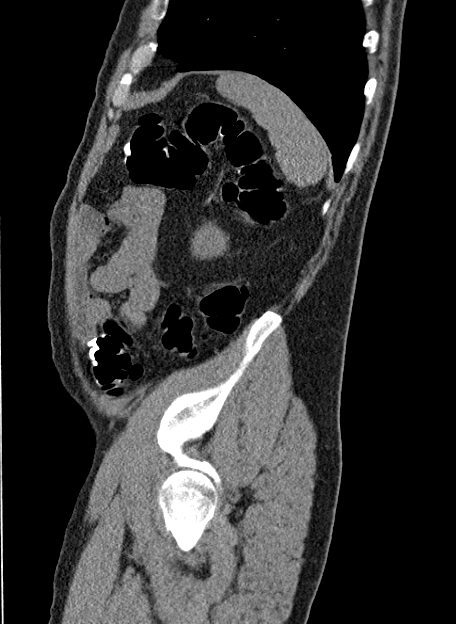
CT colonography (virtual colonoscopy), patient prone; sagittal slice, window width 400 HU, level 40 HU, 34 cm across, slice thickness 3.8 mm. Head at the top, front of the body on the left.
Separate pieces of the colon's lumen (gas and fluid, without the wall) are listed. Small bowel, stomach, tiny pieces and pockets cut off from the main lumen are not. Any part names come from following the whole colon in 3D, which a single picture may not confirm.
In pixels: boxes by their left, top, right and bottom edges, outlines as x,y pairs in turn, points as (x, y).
The plane lies 11 cm left of the midline. Colon lumen: 11 pieces.
| Part | Place | Width | Content |
| --- | --- | --- | --- |
| sigmoid colon | outline (110,323,116,325,125,337,118,340,120,345,113,354,115,356,127,355,129,366,119,366,117,368,125,374,124,377,114,377,110,380,100,382,104,380,96,376,98,365,94,363,90,356,90,350,93,347,90,345,90,342,93,339,99,338,108,342,110,338,114,338,115,336,107,330,107,325) | 1.7 cm | fluid fills about 10%, tagged bright, near 960 HU, up to 8 mm deep, fluid at (l=90, t=339, r=100, b=357) |
| splenic flexure running into the transverse colon | outline (148,127,161,128,157,136,148,141,154,144,165,142,158,149,166,160,171,158,170,148,180,150,172,142,173,134,180,135,204,154,204,168,199,173,191,174,193,184,190,187,166,186,161,182,156,184,134,179,127,163,133,156,126,153,125,146,132,141,138,130) | 2.5 cm | under 5% fluid, tagged (780 HU), up to 6 mm deep, fluid at (l=125, t=143, r=132, b=155) |
| sigmoid colon | (l=130, t=366, r=141, b=378) | 0.8 cm | no fluid |
| transverse colon | (l=141, t=115, r=157, b=123) | 0.6 cm | filled with gas |
| sigmoid-descending junction | outline (172,307,175,309,176,313,173,318,177,322,181,322,184,319,190,320,191,324,188,332,190,345,186,350,183,350,180,346,175,344,168,347,164,345,163,338,170,329,170,324,166,321,166,317,170,308) | 1.5 cm | gas only |
| splenic flexure | outline (210,105,229,110,235,114,235,117,233,122,223,132,224,122,220,122,217,126,214,138,203,143,193,132,192,137,187,127,190,124,191,116,197,109) | 2.1 cm | no fluid |
| descending colon near the sigmoid colon | outline (226,287,235,288,240,297,244,293,242,288,246,291,246,296,240,310,226,317,228,319,236,319,237,321,233,328,228,331,219,329,211,323,213,318,221,318,217,312,206,313,201,306,204,299) | 2.0 cm | gas only |
| descending colon | (l=224, t=186, r=237, b=198) | 0.9 cm | filled with gas |
| splenic flexure | (l=225, t=123, r=241, b=140) | 0.5 cm | filled with gas |
| descending colon running into the splenic flexure | (l=227, t=133, r=259, b=164) | 1.9 cm | filled with gas |
| descending colon near the splenic flexure | (l=240, t=165, r=283, b=217) | 2.0 cm | gas only |